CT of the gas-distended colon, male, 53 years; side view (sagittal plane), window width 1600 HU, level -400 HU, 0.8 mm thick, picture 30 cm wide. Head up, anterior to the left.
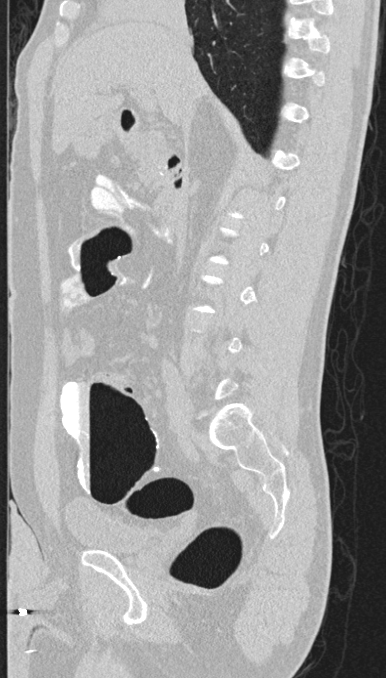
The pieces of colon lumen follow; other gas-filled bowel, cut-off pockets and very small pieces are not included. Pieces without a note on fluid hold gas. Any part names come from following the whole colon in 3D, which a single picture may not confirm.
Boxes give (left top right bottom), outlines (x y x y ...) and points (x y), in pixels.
The fluid lies against the anterior wall of the bowel, so the patient is prone (face down).
The plane lies 3 cm right of the midline. The open lumen of the colon shows in 4 places.
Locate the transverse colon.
Outline (112 227 125 232 130 240 130 251 106 262 106 269 115 277 114 283 105 291 90 295 82 279 82 271 74 269 66 251 73 243 81 241 83 244 96 237 103 229), 2.6 cm wide, 15% of it is fluid, tagged bright, near 220 HU, up to 13 mm deep, fluid at (66 241 82 271).
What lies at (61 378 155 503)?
Cecum, 5.8 cm wide, about 25% fluid, contrast-tagged, about 620 HU, up to 24 mm deep, fluid at (61 378 91 494).
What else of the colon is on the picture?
Sigmoid colon, (127 478 193 517), 2.9 cm wide.
Rectum, (170 527 241 588), 3.9 cm wide.